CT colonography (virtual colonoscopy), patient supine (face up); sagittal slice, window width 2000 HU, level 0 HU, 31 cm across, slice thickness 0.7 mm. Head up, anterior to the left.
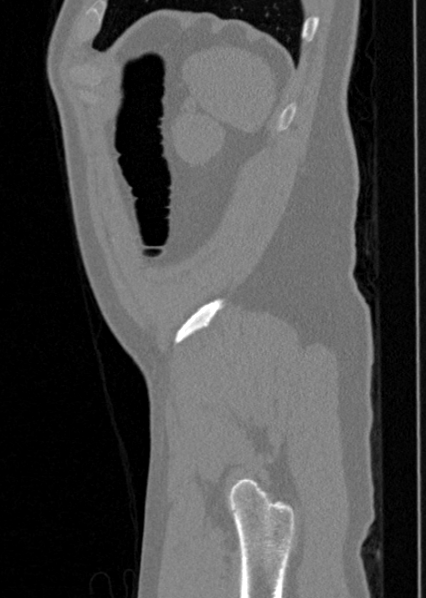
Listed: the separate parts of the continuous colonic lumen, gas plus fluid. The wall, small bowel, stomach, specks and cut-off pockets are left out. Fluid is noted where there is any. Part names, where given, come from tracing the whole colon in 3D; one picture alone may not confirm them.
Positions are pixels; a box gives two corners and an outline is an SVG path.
The plane lies 13 cm left of the midline. Colon lumen: one piece.
| Part | Place | Width |
| --- | --- | --- |
| descending colon running into the splenic flexure | x1=116 y1=55 x2=169 y2=245 | 3.2 cm |